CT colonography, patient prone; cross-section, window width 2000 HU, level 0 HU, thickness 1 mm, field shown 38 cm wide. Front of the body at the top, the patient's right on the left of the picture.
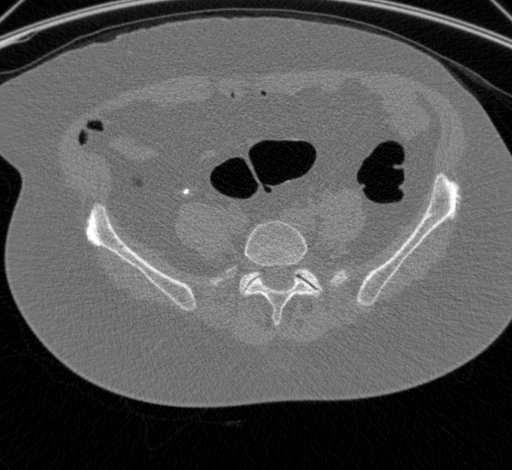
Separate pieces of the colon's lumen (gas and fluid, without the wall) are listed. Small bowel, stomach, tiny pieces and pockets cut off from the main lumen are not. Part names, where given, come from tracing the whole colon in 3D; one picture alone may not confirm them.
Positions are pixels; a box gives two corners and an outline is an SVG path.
Level: about 2 cm below the top of the iliac crests. The open lumen of the colon shows in 3 places.
Sigmoid colon, on the patient's right, at x1=211 y1=158 x2=256 y2=197: 2.6 cm wide, gas-filled, no fluid. Sigmoid colon, near the midline, at x1=249 y1=141 x2=315 y2=184: 3.0 cm wide, filled with gas. Sigmoid-descending junction, on the patient's left, at x1=358 y1=142 x2=403 y2=202: 2.4 cm wide, gas-filled, no fluid.
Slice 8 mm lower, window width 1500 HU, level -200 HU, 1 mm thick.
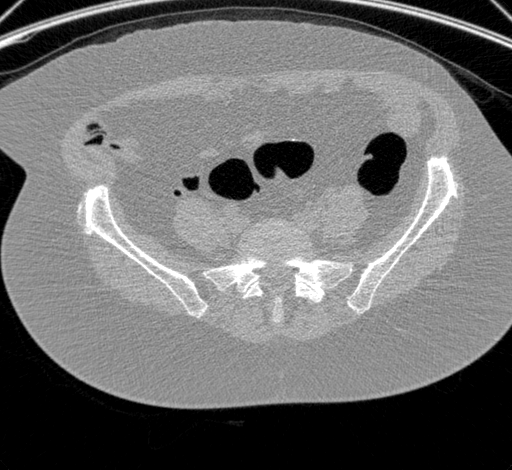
Colon lumen: 3 pieces.
Sigmoid colon, on the patient's right, at x1=209 y1=159 x2=258 y2=199: 2.6 cm wide, gas only. Sigmoid colon, near the midline, at x1=254 y1=142 x2=312 y2=177: 2.3 cm wide, no fluid. Sigmoid-descending junction, on the patient's left, at x1=358 y1=133 x2=405 y2=194: 2.5 cm wide, no fluid.
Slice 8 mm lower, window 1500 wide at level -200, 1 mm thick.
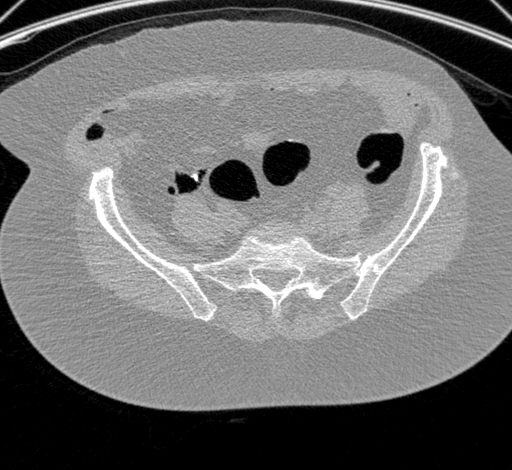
The open lumen of the colon shows in 3 places.
Sigmoid colon, near the midline, at x1=210 y1=161 x2=258 y2=200: 2.7 cm wide, filled with gas. Sigmoid colon, near the midline, at x1=263 y1=141 x2=308 y2=185: 2.6 cm wide, no fluid. Sigmoid-descending junction, on the patient's left, at x1=357 y1=134 x2=402 y2=182: 2.0 cm wide, no fluid.